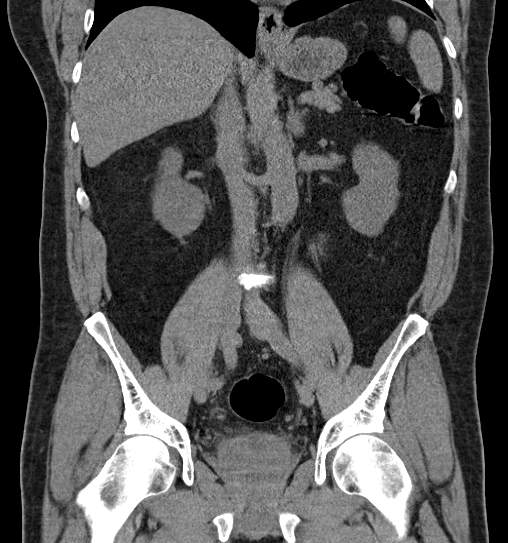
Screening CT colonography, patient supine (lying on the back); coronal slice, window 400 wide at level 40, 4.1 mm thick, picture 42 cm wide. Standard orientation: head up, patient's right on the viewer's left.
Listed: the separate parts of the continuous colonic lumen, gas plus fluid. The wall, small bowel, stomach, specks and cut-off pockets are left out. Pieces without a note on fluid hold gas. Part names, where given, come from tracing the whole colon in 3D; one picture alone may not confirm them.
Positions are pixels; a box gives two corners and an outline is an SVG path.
Colon lumen: 3 pieces.
1. Rectosigmoid region, near the midline: x1=231 y1=375 x2=282 y2=419; 2.8 cm wide.
2. Descending colon near the left colic (splenic) flexure, on the patient's left: outline M365 54L375 58L369 62L370 65L383 64L384 68L379 72L381 75L391 73L415 90L416 99L405 110L410 119L403 115H394L390 111L381 113L373 106L363 105L357 96L352 98L349 95L348 88L344 85L346 75L359 64L360 58Z; 3.1 cm wide.
3. Descending colon, on the patient's left: x1=421 y1=98 x2=442 y2=126; 1.3 cm wide.